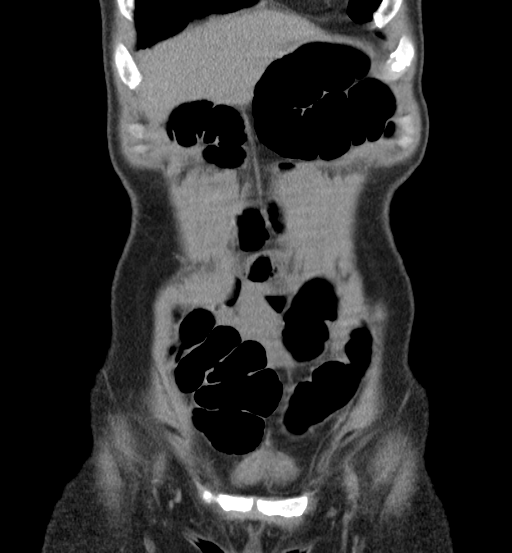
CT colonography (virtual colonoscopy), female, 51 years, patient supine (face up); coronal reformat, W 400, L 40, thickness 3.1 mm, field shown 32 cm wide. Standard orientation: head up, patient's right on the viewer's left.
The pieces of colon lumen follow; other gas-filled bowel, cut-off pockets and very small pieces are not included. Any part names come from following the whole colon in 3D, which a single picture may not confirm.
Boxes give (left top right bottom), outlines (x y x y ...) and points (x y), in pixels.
Colon lumen: 9 pieces.
1. Hepatic flexure, on the patient's right: outline (201 102 209 105 211 111 220 106 232 110 239 120 242 139 237 145 240 156 234 163 219 162 210 158 209 152 212 147 223 146 220 144 222 140 218 132 212 140 207 141 205 137 208 131 205 127 200 133 193 130 194 139 190 142 180 141 177 136 173 123 179 111 183 108 194 108 195 104); 1.6 cm wide; no fluid.
2. Cecum near the ascending colon, on the patient's right: outline (217 328 234 330 239 341 202 371 202 378 196 387 185 391 178 378 177 371 180 362 201 347); 1.6 cm wide; gas-filled, no fluid.
3. Cecum-ascending junction, on the patient's right: (182 312 211 345); 1.5 cm wide; filled with gas.
4. Cecum, near the midline: outline (247 342 263 349 264 365 247 370 244 377 253 378 270 370 280 385 280 393 266 415 246 407 237 408 239 413 262 421 259 439 252 448 240 452 222 450 198 424 196 414 218 413 222 408 199 404 196 393 222 384 223 379 209 380 209 375); 2.5 cm wide; gas only.
5. Transverse colon, near the midline: (243 220 263 247); 1.0 cm wide; gas only.
6. Splenic flexure running into the transverse colon, on the patient's left: (254 46 391 158); 3.0 cm wide; gas only.
7. Sigmoid colon, on the patient's left: (286 287 331 355); 2.1 cm wide; gas-filled, no fluid.
8. Sigmoid colon, on the patient's left: outline (327 364 356 369 354 386 342 404 333 407 321 418 307 421 298 427 291 420 298 388 302 384 312 384 316 371); 2.4 cm wide; filled with gas.
9. Sigmoid colon, on the patient's left: (349 334 366 364); 1.0 cm wide; gas only.